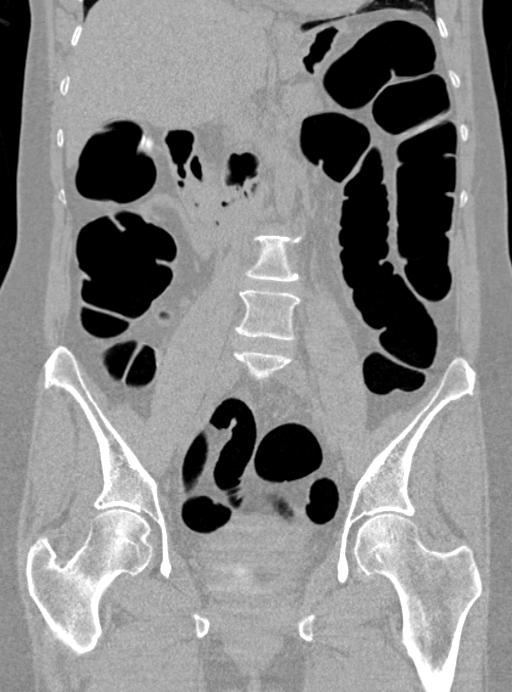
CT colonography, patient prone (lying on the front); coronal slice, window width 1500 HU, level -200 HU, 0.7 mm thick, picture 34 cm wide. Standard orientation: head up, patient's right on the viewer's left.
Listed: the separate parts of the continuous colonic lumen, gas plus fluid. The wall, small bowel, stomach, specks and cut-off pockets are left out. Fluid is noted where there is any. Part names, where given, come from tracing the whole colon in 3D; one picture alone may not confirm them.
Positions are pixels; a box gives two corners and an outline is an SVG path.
Colon lumen: 12 pieces.
1. Colon, on the patient's right: x1=76 y1=122 x2=155 y2=202; 4.0 cm wide.
2. Colon, on the patient's right: x1=77 y1=212 x2=175 y2=316; 4.4 cm wide.
3. Colon, on the patient's right: outline M84 308L115 317L116 319L127 322V325L124 330L113 336L102 337L94 335L83 325L82 311Z; 1.6 cm wide.
4. Colon, on the patient's right: outline M131 342L134 343V347L131 351L121 376L117 377L111 374L109 371V367L106 363V356L109 353V351L115 345Z; 1.4 cm wide.
5. Colon, on the patient's right: x1=126 y1=347 x2=155 y2=385; 1.6 cm wide.
6. Colon, near the midline: x1=255 y1=424 x2=321 y2=481; 3.6 cm wide.
7. Colon, on the patient's left: x1=301 y1=113 x2=369 y2=181; 3.2 cm wide.
8. Colon, on the patient's left: outline M393 21L413 24L428 36L435 55L431 70L398 76L391 67L389 78L365 104H339L324 85L329 68L364 35Z; 3.3 cm wide.
9. Colon, on the patient's left: outline M373 148L379 154V183L385 187L388 213L387 252L377 263L387 261L392 266L391 273L400 277L432 321L436 343L431 363L425 367L411 365L383 346L380 336L387 327L378 329L367 323L354 301V288L348 285L343 273L340 254L344 247L339 234L343 228V202L349 198L344 194L345 186L360 172Z; 3.4 cm wide.
10. Colon, on the patient's left: outline M375 353L396 365L421 373L423 382L410 391L399 387H394L385 393L371 391L365 382L363 368L368 356Z; 2.2 cm wide.
11. Colon, on the patient's left: x1=373 y1=74 x2=448 y2=133; 3.0 cm wide.
12. Colon, on the patient's left: x1=397 y1=123 x2=455 y2=299; 3.5 cm wide.